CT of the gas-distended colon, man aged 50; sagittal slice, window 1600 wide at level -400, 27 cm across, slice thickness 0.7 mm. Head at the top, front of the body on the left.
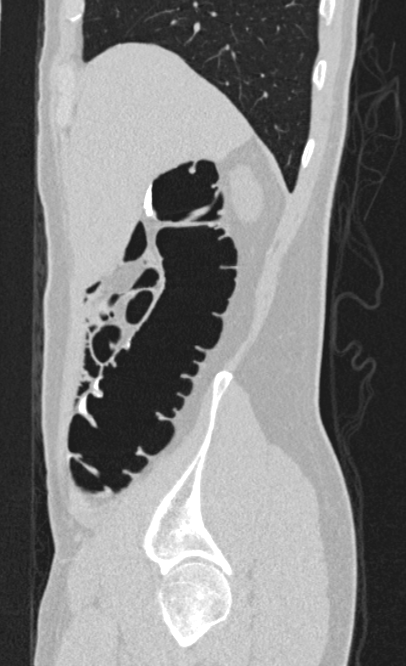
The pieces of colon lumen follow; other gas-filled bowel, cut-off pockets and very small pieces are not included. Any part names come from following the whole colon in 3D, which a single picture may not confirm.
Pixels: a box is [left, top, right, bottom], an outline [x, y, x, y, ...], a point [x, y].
Position: prone (face down), as the fluid layers on the anterior side.
The plane lies 10 cm right of the midline. 3 separate pieces of colon lumen.
1. Ascending colon near the cecum: outline [198, 226, 221, 228, 217, 240, 230, 238, 236, 252, 235, 264, 218, 266, 235, 276, 225, 309, 211, 312, 221, 320, 217, 341, 210, 348, 193, 346, 204, 356, 192, 360, 194, 375, 179, 374, 191, 388, 175, 393, 182, 404, 171, 408, 174, 415, 154, 412, 158, 421, 172, 425, 167, 443, 155, 454, 138, 445, 134, 454, 146, 463, 136, 472, 122, 468, 130, 479, 118, 490, 106, 484, 102, 490, 85, 489, 71, 469, 66, 471, 66, 457, 97, 478, 100, 472, 69, 449, 73, 417, 79, 414, 98, 427, 87, 409, 89, 394, 104, 395, 95, 393, 95, 379, 104, 377, 109, 363, 117, 366, 115, 357, 130, 349, 164, 291, 158, 232]; 4.3 cm wide; under 5% fluid, tagged (350 HU), up to 6 mm deep, fluid at [94, 379, 102, 393].
2. Hepatic flexure: [144, 160, 217, 220]; 3.0 cm wide; 5% of it is fluid, tagged bright, near 1450 HU, up to 9 mm deep, fluid at [144, 190, 156, 217].
3. Hepatic flexure running into the ascending colon: [197, 194, 222, 220]; 0.6 cm wide; no fluid.